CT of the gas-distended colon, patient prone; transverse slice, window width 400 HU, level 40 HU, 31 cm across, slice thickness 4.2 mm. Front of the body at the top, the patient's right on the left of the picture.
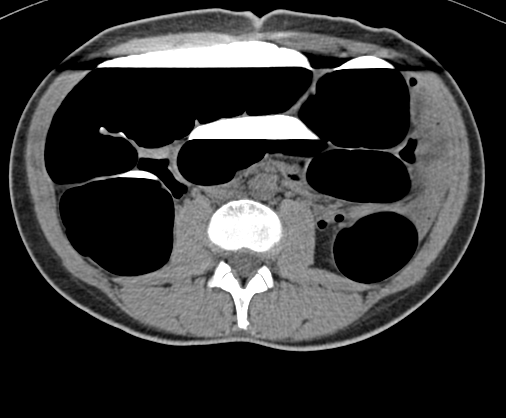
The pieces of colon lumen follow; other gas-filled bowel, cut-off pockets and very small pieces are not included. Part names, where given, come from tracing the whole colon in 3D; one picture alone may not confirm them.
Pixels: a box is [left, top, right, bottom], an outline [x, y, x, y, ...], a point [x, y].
Height: about 6 cm above the top of the iliac crests. Colon lumen: 5 pieces.
1. Loop of colon, across the midline: [46, 42, 320, 183]; 5.7 cm wide; 25% of it is fluid, contrast-tagged, about 790 HU, up to 20 mm deep, fluid at [98, 42, 309, 73] and [189, 113, 314, 141].
2. Loop of colon, on the patient's right: [61, 171, 172, 274]; 5.5 cm wide; a little fluid, contrast-tagged, about 1000 HU, up to 6 mm deep, fluid at [122, 171, 153, 180].
3. Loop of colon, on the patient's left: [302, 57, 407, 147]; 4.8 cm wide; about 10% fluid, contrast-tagged, about 650 HU, up to 9 mm deep, fluid at [336, 57, 393, 71].
4. Loop of colon, on the patient's left: [308, 151, 407, 200]; 3.0 cm wide; no fluid.
5. Loop of colon, on the patient's left: [335, 214, 415, 281]; 3.6 cm wide; gas only.
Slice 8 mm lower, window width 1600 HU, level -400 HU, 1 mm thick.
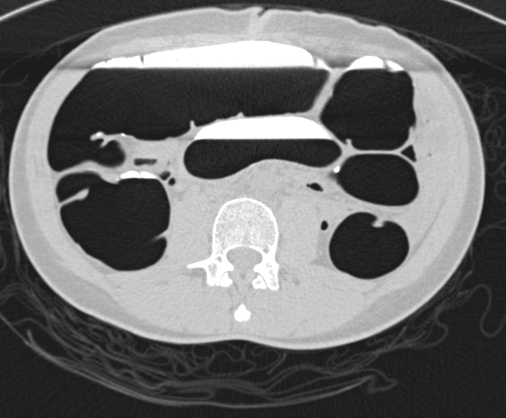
5 separate pieces of colon lumen.
1. Loop of colon, across the midline: [48, 41, 340, 178]; 6.2 cm wide; fluid fills about 30%, tagged bright, near 820 HU, up to 20 mm deep, fluid at [94, 41, 326, 73] and [196, 114, 328, 140].
2. Loop of colon, on the patient's right: [57, 172, 169, 269]; 4.8 cm wide; under 5% fluid, tagged (940 HU), up to 5 mm deep, fluid at [122, 172, 152, 179].
3. Loop of colon, on the patient's left: [321, 56, 414, 149]; 4.9 cm wide; about 10% fluid, tagged (590 HU), up to 10 mm deep, fluid at [347, 56, 403, 72].
4. Loop of colon, on the patient's left: [330, 213, 407, 278]; 3.2 cm wide; no fluid.
5. Loop of colon, on the patient's left: [336, 154, 417, 204]; 3.0 cm wide; filled with gas.
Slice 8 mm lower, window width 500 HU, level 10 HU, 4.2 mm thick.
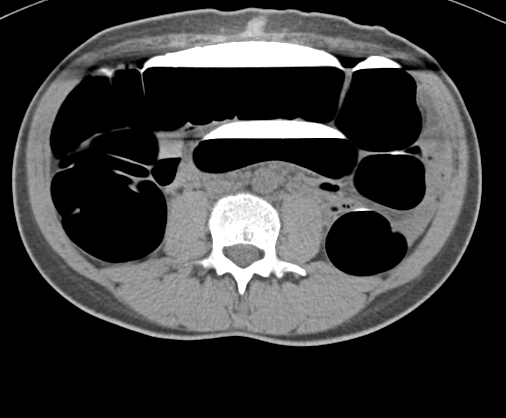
Colon lumen: 6 pieces.
1. Loop of colon, across the midline: outline [246, 42, 310, 48, 337, 61, 342, 77, 326, 119, 301, 115, 271, 119, 318, 123, 338, 132, 354, 152, 353, 164, 341, 175, 329, 176, 283, 158, 261, 159, 224, 170, 202, 168, 196, 162, 196, 150, 216, 130, 245, 120, 237, 113, 205, 122, 186, 119, 171, 127, 127, 120, 92, 131, 61, 153, 55, 152, 52, 135, 60, 110, 87, 79, 113, 92, 121, 73, 128, 76, 131, 71, 137, 72, 146, 110, 147, 62, 193, 48]; 5.1 cm wide; 25% of it is fluid, tagged bright, near 870 HU, up to 19 mm deep, fluid at [145, 42, 340, 72] and [205, 118, 342, 141].
2. Loop of colon, on the patient's right: [52, 154, 165, 261]; 4.4 cm wide; gas-filled, no fluid.
3. Loop of colon, on the patient's right: [96, 132, 155, 162]; 1.8 cm wide; filled with gas.
4. Loop of colon, on the patient's left: [327, 212, 405, 274]; 3.8 cm wide; gas-filled, no fluid.
5. Loop of colon, on the patient's left: [339, 57, 419, 150]; 4.1 cm wide; fluid fills about 10%, contrast-tagged, about 710 HU, up to 9 mm deep, fluid at [354, 57, 400, 71].
6. Loop of colon, on the patient's left: [356, 156, 423, 208]; 3.1 cm wide; filled with gas.